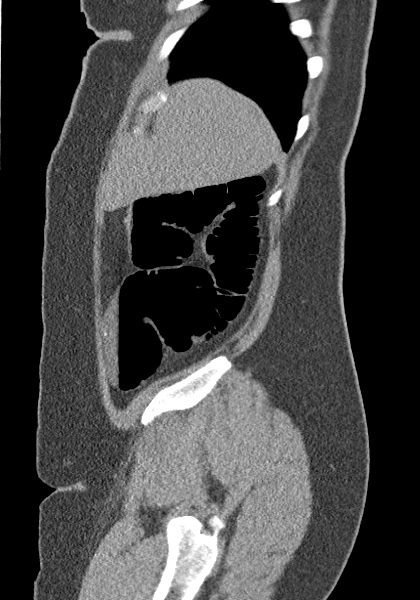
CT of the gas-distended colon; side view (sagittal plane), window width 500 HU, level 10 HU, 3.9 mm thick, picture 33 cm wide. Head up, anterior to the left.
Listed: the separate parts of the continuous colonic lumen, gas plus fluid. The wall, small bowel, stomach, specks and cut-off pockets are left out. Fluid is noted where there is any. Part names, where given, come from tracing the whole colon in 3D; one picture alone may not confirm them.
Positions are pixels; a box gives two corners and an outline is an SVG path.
Position: prone (face down), as the fluid layers on the anterior side.
The plane lies 12 cm right of the midline. 3 separate pieces of colon lumen.
Cecum near the ascending colon at outline M182 267L196 268L208 275L211 282L195 283L193 288H213L211 309L217 315L213 324L200 334H190L189 345L181 350L166 342L149 314L141 313L139 323L148 326L159 343V360L133 386L123 388L113 383L106 351L101 349L106 342L102 338V310L109 295L139 272L144 271L147 277L152 272L157 276L160 270Z: 4.2 cm wide, 15% of it is fluid, not tagged, about 20 HU, up to 17 mm deep, fluid at x1=101 y1=287 x2=122 y2=386. Stretch from the transverse colon to the ascending colon at outline M253 177H260L263 187L250 198L254 214L245 216L254 218L249 226L255 233L241 238L257 239L256 251L244 253L255 257L252 265L240 267L251 270L244 292L218 284L212 266L217 254L208 251L209 235L218 239L215 229L238 207L234 199L208 223L201 218L195 231L186 221L159 222L190 240L189 254L173 256L178 262L135 263L136 202L185 192L194 198L197 189L220 185L227 196L229 183Z: 3.1 cm wide. Ascending colon at x1=219 y1=296 x2=242 y2=318: 1.4 cm wide.